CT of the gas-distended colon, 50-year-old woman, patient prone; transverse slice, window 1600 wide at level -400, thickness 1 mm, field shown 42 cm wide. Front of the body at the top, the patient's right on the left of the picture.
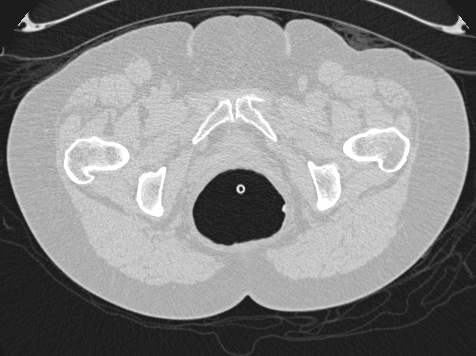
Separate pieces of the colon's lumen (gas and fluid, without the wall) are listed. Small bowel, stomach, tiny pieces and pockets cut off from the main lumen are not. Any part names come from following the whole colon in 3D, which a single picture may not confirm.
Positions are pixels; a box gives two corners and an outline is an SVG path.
The slice lies about 16 cm below the iliac crests. One piece of colon lumen.
1. Rectum, near the midline: x1=193 y1=169 x2=284 y2=244; 6.3 cm wide; filled with gas.
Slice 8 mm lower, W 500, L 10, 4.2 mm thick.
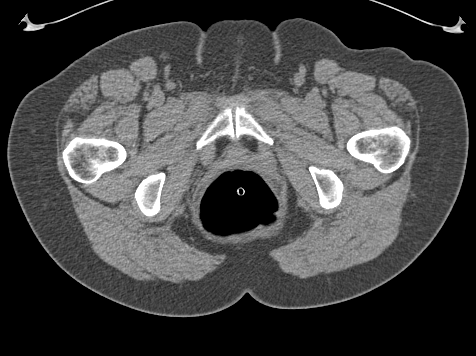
Colon lumen: one piece.
1. Rectum, near the midline: x1=202 y1=171 x2=275 y2=232; 5.0 cm wide; no fluid.
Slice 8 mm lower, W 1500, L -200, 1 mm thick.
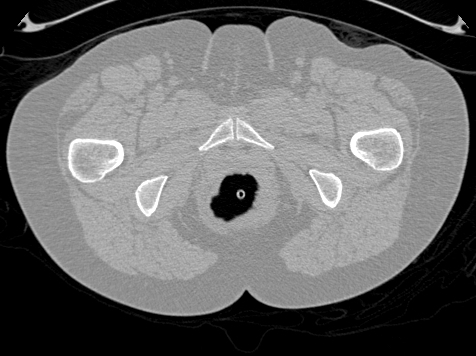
One piece of colon lumen.
1. Rectum, near the midline: x1=211 y1=175 x2=256 y2=219; 3.0 cm wide; gas only.